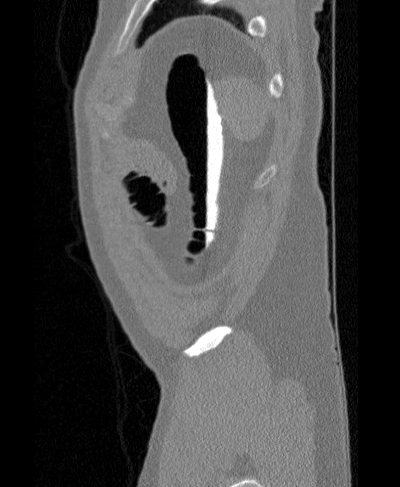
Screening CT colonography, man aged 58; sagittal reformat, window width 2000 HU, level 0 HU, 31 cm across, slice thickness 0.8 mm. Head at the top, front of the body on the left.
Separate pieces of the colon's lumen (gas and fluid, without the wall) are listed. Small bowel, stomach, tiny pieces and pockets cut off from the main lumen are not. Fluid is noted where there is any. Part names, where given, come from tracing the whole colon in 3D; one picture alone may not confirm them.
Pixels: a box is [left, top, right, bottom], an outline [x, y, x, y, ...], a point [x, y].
Patient supine: fluid settles along the posterior wall.
The plane lies 14 cm left of the midline. The open lumen of the colon shows in one place.
1. Descending colon near the splenic flexure: outline [187, 54, 196, 58, 196, 66, 211, 85, 223, 136, 215, 202, 217, 216, 215, 226, 209, 230, 213, 237, 196, 252, 188, 247, 191, 241, 200, 240, 194, 232, 208, 229, 195, 224, 195, 194, 190, 189, 193, 175, 174, 134, 167, 101, 173, 63]; 3.8 cm wide; 35% of it is fluid, tagged (1090 HU), up to 16 mm deep, fluid at [203, 78, 223, 245].